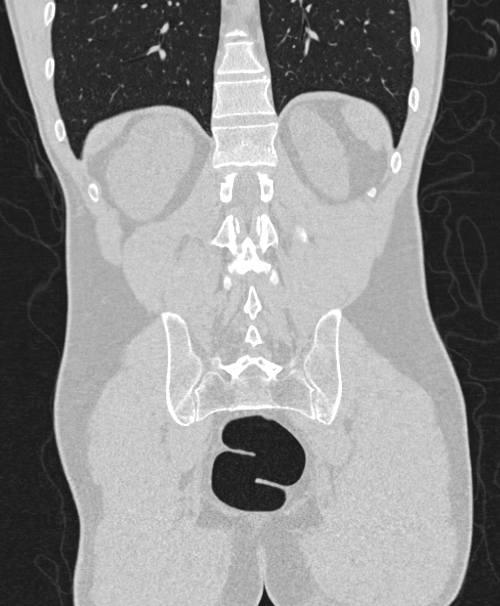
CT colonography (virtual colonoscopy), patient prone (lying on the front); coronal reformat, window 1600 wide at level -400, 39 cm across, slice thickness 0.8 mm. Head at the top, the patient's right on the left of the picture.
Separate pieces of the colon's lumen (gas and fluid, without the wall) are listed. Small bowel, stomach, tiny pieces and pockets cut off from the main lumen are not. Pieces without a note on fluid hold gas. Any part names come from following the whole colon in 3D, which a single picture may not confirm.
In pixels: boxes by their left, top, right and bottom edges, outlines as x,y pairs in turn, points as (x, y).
The open lumen of the colon shows in one place.
1. Rectum, near the midline: (l=212, t=416, r=304, b=510); 3.7 cm wide.